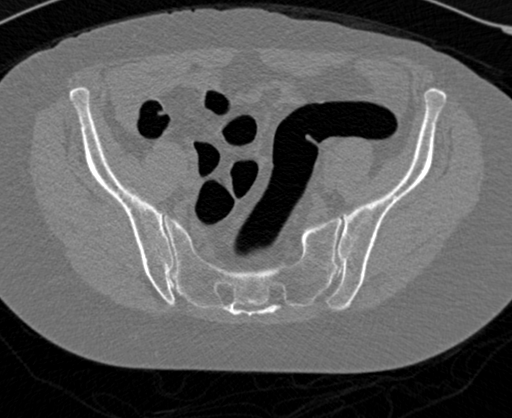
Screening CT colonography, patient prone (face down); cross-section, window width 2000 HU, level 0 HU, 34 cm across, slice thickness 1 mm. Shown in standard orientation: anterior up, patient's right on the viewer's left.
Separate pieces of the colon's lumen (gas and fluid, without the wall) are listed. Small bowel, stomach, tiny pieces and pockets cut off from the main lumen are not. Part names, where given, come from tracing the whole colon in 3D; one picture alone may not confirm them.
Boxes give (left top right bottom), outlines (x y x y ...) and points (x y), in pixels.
Height: about 7 cm below the top of the iliac crests. Colon lumen: one piece.
Loop of colon, on the patient's left, at outline (332 102 382 107 393 115 395 129 381 138 338 134 320 141 306 133 305 140 316 147 317 153 302 192 269 243 240 250 240 232 271 180 277 128 299 108): 2.7 cm wide, gas-filled, no fluid.